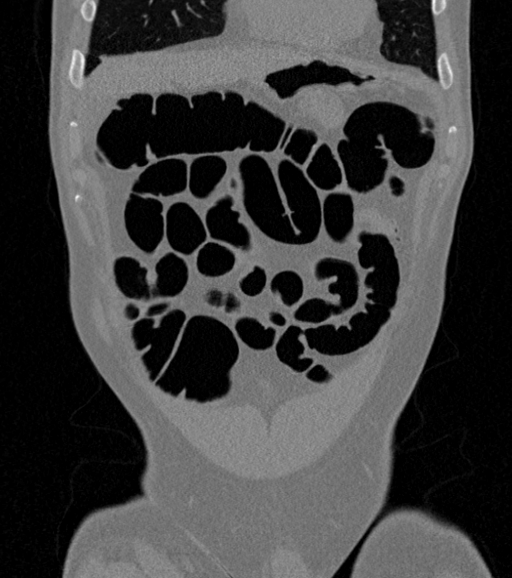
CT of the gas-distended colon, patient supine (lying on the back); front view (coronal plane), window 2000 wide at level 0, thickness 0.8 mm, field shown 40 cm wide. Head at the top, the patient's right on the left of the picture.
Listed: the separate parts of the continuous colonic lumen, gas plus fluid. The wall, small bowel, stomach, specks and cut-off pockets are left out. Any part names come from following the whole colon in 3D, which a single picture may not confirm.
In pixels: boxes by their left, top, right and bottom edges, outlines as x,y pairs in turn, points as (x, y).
Colon lumen: 12 pieces.
Transverse colon running into the hepatic flexure, on the patient's right, at (l=97, t=92, r=284, b=168): 4.2 cm wide, no fluid. Ascending colon near the cecum, on the patient's right, at (l=128, t=306, r=137, b=317): 0.6 cm wide, no fluid. Cecum near the ascending colon, on the patient's right, at outline (175,311,182,312,184,319,167,359,152,379,151,371,143,359,152,344,150,342,141,348,137,347,137,341,133,335,135,324,141,320,150,319,152,321,151,327,156,329,161,326,164,317): 1.9 cm wide, gas-filled, no fluid. Upper cecum or lowest ascending colon, on the patient's right, at (l=149, t=304, r=165, b=315): 0.6 cm wide, gas-filled, no fluid. Cecum, on the patient's right, at outline (197,316,216,320,227,327,237,345,236,359,226,373,226,392,203,401,186,397,185,386,175,395,156,383,174,358,188,322): 4.4 cm wide, gas-filled, no fluid. Sigmoid colon, near the midline, at outline (226,199,230,199,231,204,229,208,238,213,236,221,243,226,247,233,248,240,245,245,235,245,226,240,211,236,206,220,207,213,218,202): 2.3 cm wide, gas only. Sigmoid colon, on the patient's left, at outline (290,326,298,327,302,331,297,335,297,339,303,347,302,353,300,353,297,358,299,360,311,360,311,363,301,371,294,369,280,360,277,354,277,344): 1.9 cm wide, filled with gas. Transverse colon, on the patient's left, at outline (299,129,307,134,308,132,312,133,315,137,313,146,325,145,329,149,330,155,340,171,340,181,336,182,332,188,320,188,309,176,307,172,308,160,313,158,312,155,308,158,308,154,300,163,290,153,285,153,292,135): 2.3 cm wide, 5% of it is fluid, fluid at (l=308, t=146, r=319, b=158). Sigmoid colon, on the patient's left, at outline (326,259,334,262,335,260,337,262,344,261,352,266,356,276,356,298,351,305,345,308,341,307,339,313,331,311,321,321,297,319,295,314,299,307,311,299,320,299,327,305,341,305,341,295,329,290,329,286,336,283,338,276,334,274,322,277,317,273,318,264): 1.8 cm wide, filled with gas. Sigmoid colon, on the patient's left, at outline (361,235,383,236,393,250,398,273,394,302,387,309,386,320,367,342,343,354,321,353,310,347,305,334,307,329,331,325,335,331,341,326,350,331,352,317,367,314,366,304,376,302,367,296,374,289,365,281,375,267,372,264,365,268,360,263): 2.3 cm wide, gas only. Sigmoid colon, on the patient's left, at (l=308, t=365, r=327, b=380): 1.1 cm wide, gas only. Transverse colon, on the patient's left, at outline (375,102,386,102,412,113,418,132,433,138,432,151,423,164,402,166,387,148,384,135,378,133,380,145,373,147,382,150,380,157,386,161,382,178,372,188,358,191,350,187,338,145,341,140,349,140,344,127,354,111): 3.0 cm wide, gas only.